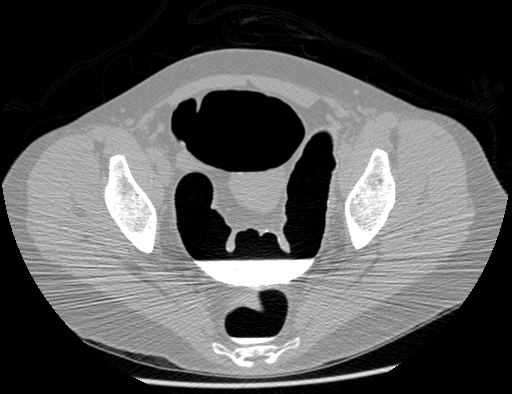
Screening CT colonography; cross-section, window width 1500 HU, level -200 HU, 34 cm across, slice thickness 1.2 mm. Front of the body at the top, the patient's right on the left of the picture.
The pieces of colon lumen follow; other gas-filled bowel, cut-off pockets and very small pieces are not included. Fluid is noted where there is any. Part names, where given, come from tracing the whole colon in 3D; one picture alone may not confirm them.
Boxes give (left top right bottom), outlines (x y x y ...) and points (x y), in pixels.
Patient supine: fluid settles along the back wall.
The slice lies about 10 cm below the top of the iliac crests. 3 separate pieces of colon lumen.
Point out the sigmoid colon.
Across the midline, outline (323 132 330 137 335 164 330 171 323 232 307 269 287 282 259 286 234 285 207 274 195 263 178 229 175 194 180 181 191 173 202 174 209 180 209 208 230 229 224 242 226 256 234 256 237 234 252 229 259 237 273 234 279 249 289 257 293 246 284 233 288 220 287 186 306 145 314 135), 3.3 cm wide, fluid fills about 25%, tagged (1160 HU), up to 20 mm deep, fluid at (194 257 313 286).
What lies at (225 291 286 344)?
Rectosigmoid region, 2.4 cm wide, about 15% fluid, contrast-tagged, about 920 HU, up to 7 mm deep, fluid at (229 334 276 344).
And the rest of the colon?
Cecum, near the midline, (172 90 304 170), 5.3 cm wide.